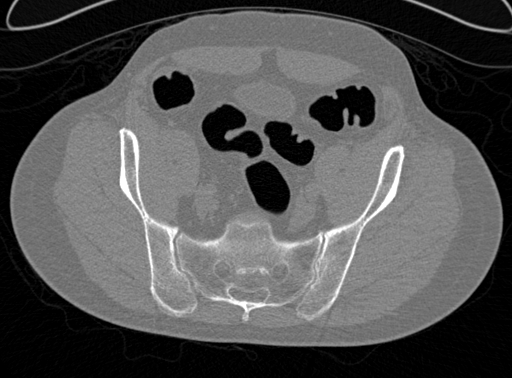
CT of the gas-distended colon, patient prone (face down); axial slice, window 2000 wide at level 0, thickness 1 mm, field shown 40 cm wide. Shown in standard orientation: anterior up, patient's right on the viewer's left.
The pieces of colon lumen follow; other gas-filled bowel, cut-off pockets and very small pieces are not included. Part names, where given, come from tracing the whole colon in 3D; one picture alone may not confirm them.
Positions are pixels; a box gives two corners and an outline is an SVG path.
Level: about 8 cm below the iliac crests. 5 separate pieces of colon lumen.
Sigmoid colon, on the patient's right, at x1=153 y1=72 x2=193 y2=108: 2.1 cm wide, gas only. Sigmoid colon, near the midline, at outline M223 105L236 109L245 119L243 125L226 130L223 138L228 142L245 132H253L261 143L258 154L250 156L242 150H221L211 146L208 142L202 128L203 121L207 115Z: 1.9 cm wide, gas-filled, no fluid. Rectosigmoid region, near the midline, at x1=246 y1=161 x2=289 y2=211: 2.6 cm wide, no fluid. Sigmoid colon, on the patient's left, at outline M269 122L286 123L289 125L291 127L290 135H296L295 141L297 143L309 140L313 146V150L308 162L297 164L278 153L271 145L270 137L265 132L266 125Z: 1.7 cm wide, gas-filled, no fluid. Sigmoid colon, on the patient's left, at outline M351 86L357 90L365 87L373 97L374 114L368 124L361 125V119L356 113L352 115V123L349 124V109L346 106L341 111L342 126L337 130L324 127L311 116L310 107L320 98L327 96L336 100L338 98L337 90Z: 2.1 cm wide, gas only.
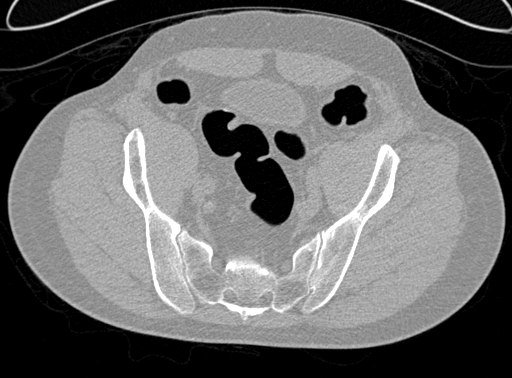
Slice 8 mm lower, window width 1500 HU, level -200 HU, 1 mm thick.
Colon lumen: 4 pieces.
Sigmoid colon, on the patient's right, at x1=157 y1=80 x2=189 y2=102: 1.7 cm wide, gas only. Sigmoid colon near the rectum, across the midline, at outline M216 111L234 115L226 123L229 131L251 125L264 136L267 153L255 159L257 162L273 160L292 192V204L283 221L268 222L252 209L256 193L245 186L235 167L241 152L220 155L210 146L202 123L207 114Z: 2.8 cm wide, gas-filled, no fluid. Sigmoid colon, on the patient's left, at x1=275 y1=131 x2=303 y2=158: 1.6 cm wide, filled with gas. Sigmoid colon, on the patient's left, at x1=322 y1=85 x2=365 y2=124: 2.1 cm wide, filled with gas.
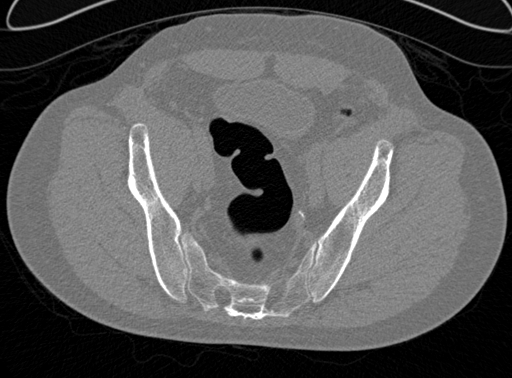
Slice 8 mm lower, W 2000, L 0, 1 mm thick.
One piece of colon lumen.
Sigmoid colon near the rectum, near the midline, at outline M219 118L229 124L252 127L270 143L272 151L263 158L277 161L292 200L288 218L279 228L243 232L234 225L228 212L231 202L245 194L259 197L264 190L245 186L234 172L232 161L241 152L238 147L229 155L216 151L210 125Z: 2.9 cm wide, filled with gas.